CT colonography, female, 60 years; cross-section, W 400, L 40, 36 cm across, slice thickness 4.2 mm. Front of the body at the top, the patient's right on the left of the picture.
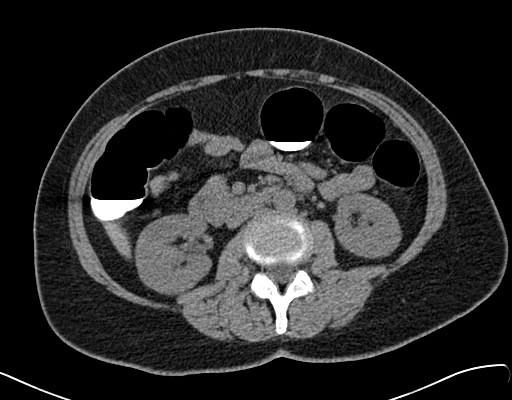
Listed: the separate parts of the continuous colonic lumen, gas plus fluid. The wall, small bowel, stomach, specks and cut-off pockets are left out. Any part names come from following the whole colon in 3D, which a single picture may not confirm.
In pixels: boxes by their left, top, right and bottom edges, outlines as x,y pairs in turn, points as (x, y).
The fluid lies against the back wall of the bowel, so the patient is supine (lying on the back).
Level: about 6 cm above the iliac crests. Colon lumen: 4 pieces.
Colon, on the patient's right, at outline (147,112,160,113,172,136,175,132,169,114,183,114,186,130,171,153,144,167,141,201,118,216,102,217,93,207,96,164,105,156,113,137): 3.5 cm wide, about 15% fluid, contrast-tagged, about 1080 HU, up to 16 mm deep, fluid at (l=93, t=196, r=141, b=218). Colon, near the midline, at (l=262, t=89, r=321, b=149): 4.0 cm wide, fluid fills about 10%, tagged bright, near 1280 HU, up to 7 mm deep, fluid at (l=270, t=140, r=309, b=149). Colon, on the patient's left, at (l=327, t=105, r=374, b=160): 2.9 cm wide, filled with gas. Colon, on the patient's left, at (l=374, t=142, r=417, b=183): 2.7 cm wide, filled with gas.